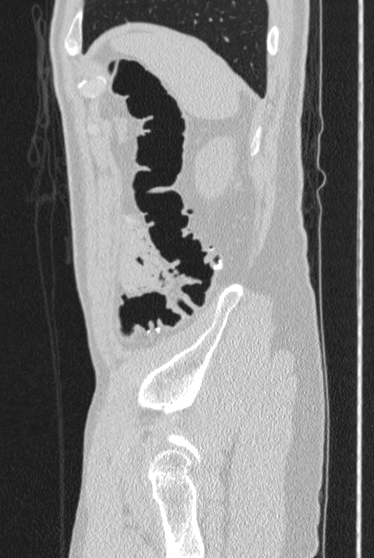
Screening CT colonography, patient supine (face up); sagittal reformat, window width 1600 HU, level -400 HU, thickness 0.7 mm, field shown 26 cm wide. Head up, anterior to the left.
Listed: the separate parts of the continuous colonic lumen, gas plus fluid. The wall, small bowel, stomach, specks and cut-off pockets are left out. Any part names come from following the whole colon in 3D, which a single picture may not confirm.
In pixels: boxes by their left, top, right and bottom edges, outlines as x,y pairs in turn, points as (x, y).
The plane lies 11 cm left of the midline. 2 separate pieces of colon lumen.
1. Descending colon running into the splenic flexure: outline (121,60,135,61,156,77,175,101,183,121,179,171,170,185,145,191,174,191,180,197,180,214,187,216,180,236,185,238,191,233,191,239,197,240,205,253,203,264,212,270,200,305,182,287,201,285,203,281,180,273,176,268,180,259,169,261,161,254,149,231,155,222,146,220,148,213,137,203,133,185,136,174,151,171,136,160,138,137,151,131,144,125,154,116,133,115,126,100,130,96,114,91); 2.9 cm wide; gas-filled, no fluid.
2. Junction of the sigmoid and descending colon: outline (152,293,163,295,165,308,177,314,179,318,173,325,170,325,164,324,158,317,155,320,156,326,154,321,149,319,146,323,146,329,138,322,134,322,129,333,125,333,122,329,120,317,120,307,125,302,122,296,124,295,129,299); 1.8 cm wide; no fluid.